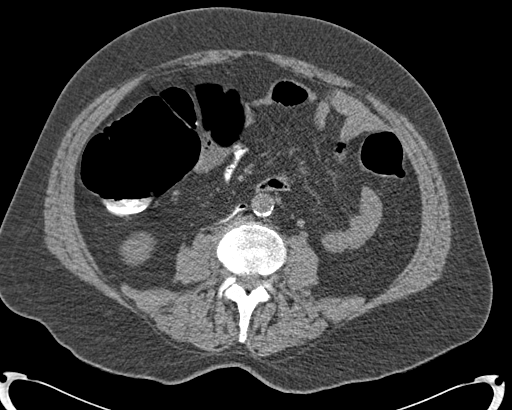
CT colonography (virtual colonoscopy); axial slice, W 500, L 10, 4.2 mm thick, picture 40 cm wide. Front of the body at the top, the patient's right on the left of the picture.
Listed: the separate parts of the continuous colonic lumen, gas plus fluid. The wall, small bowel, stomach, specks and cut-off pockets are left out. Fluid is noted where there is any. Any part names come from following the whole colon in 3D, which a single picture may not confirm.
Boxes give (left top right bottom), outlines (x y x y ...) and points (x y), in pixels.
Patient supine: fluid settles along the posterior wall.
Height: about 2 cm above the top of the iliac crests. 4 separate pieces of colon lumen.
1. Ascending colon near the cecum, on the patient's right: outline (152 97 158 98 198 139 198 154 180 178 163 191 146 192 148 200 143 210 117 215 107 208 99 192 85 184 83 156 93 138 101 135 109 143 112 135 106 128); 6.2 cm wide; 10% of it is fluid, tagged bright, near 320 HU, up to 16 mm deep, fluid at (103 195 148 215).
2. Cecum, on the patient's right: outline (174 88 183 91 188 96 192 104 194 114 194 125 189 123 163 96 163 94 166 91); 1.4 cm wide.
3. Cecum, near the midline: (198 86 241 141); 2.7 cm wide.
4. Descending colon, on the patient's left: (362 133 403 176); 2.8 cm wide.
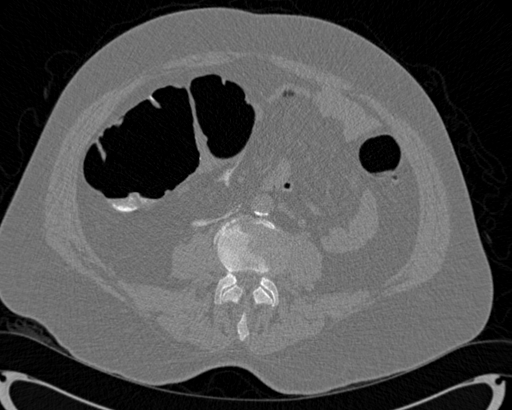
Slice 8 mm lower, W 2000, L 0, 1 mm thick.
Colon lumen: 3 pieces.
1. Ascending colon near the cecum, on the patient's right: outline (168 86 183 88 187 93 197 166 154 201 146 201 123 214 87 181 86 155 94 144 104 162 107 154 100 137 105 130 119 127 126 113 145 100 160 109 152 95); 6.4 cm wide; 5% of it is fluid, contrast-tagged, about 240 HU, up to 18 mm deep, fluid at (107 192 153 214).
2. Cecum, near the midline: (190 75 253 157); 4.0 cm wide.
3. Descending colon, on the patient's left: (359 135 399 171); 2.7 cm wide.
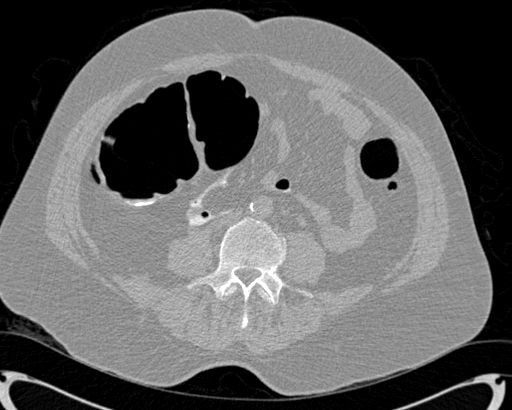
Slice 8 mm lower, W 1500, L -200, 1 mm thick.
The open lumen of the colon shows in 3 places.
1. Ascending colon near the cecum, on the patient's right: (100 83 197 206); 5.9 cm wide; under 5% fluid, tagged bright, near 250 HU, fluid at (126 192 161 206).
2. Cecum, near the midline: (187 71 258 169); 4.7 cm wide.
3. Descending colon, on the patient's left: (361 139 397 178); 2.8 cm wide.